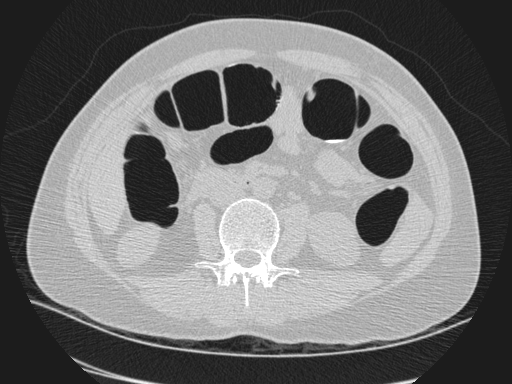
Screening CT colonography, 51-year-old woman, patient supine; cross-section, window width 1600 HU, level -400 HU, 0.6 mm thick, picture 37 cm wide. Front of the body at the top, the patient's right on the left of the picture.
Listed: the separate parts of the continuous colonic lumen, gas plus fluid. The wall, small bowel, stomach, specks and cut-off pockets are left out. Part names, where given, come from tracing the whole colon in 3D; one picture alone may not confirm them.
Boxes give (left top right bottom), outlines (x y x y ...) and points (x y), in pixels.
Height: about 6 cm above the top of the iliac crests. Colon lumen: 7 pieces.
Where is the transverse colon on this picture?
On the patient's right, outline (164 92 168 92 169 94 178 121 177 126 167 124 161 120 156 114 156 100), 1.3 cm wide, filled with gas; on the patient's right, (172 71 223 130), 3.3 cm wide, filled with gas; near the midline, (223 64 280 125), 3.4 cm wide, no fluid; on the patient's left, (302 79 369 143), 3.5 cm wide, a little fluid, tagged (700 HU), up to 4 mm deep, fluid at (326 139 339 143); on the patient's left, (359 125 412 177), 3.2 cm wide, no fluid.
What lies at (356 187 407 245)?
Descending colon, 2.8 cm wide, no fluid.
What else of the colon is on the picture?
Right colic (hepatic) flexure, on the patient's right, (124 135 178 226), 3.6 cm wide, filled with gas.